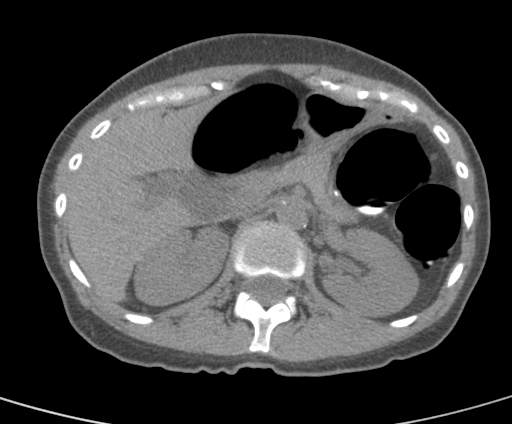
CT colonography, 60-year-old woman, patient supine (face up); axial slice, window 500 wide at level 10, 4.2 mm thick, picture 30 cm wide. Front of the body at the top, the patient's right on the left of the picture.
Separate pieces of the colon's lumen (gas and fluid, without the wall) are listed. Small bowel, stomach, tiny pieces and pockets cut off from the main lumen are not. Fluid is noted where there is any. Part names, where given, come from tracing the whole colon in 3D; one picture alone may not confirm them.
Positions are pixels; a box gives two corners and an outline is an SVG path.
The slice lies about 12 cm above the iliac crests. 3 separate pieces of colon lumen.
Right colic (hepatic) flexure, near the midline, at x1=195 y1=87 x2=296 y2=170: 3.7 cm wide. Transverse colon near the splenic flexure, on the patient's left, at x1=338 y1=130 x2=424 y2=201: 3.7 cm wide. Descending colon, on the patient's left, at x1=397 y1=186 x2=458 y2=258: 3.1 cm wide.